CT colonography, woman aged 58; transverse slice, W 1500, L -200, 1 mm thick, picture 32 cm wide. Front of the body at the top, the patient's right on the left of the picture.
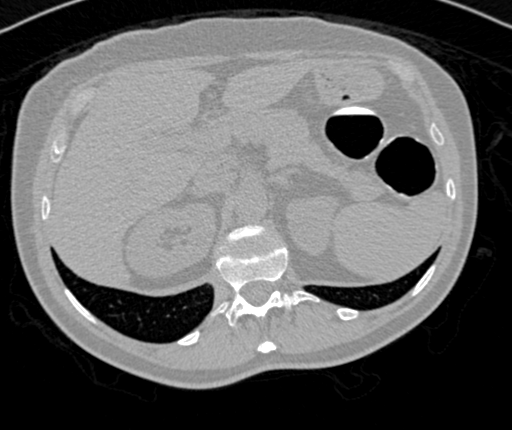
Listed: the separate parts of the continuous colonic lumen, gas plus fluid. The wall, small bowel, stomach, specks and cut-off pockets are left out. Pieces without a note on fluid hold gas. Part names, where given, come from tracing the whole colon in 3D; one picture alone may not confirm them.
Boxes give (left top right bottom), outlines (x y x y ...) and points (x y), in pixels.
Patient prone: fluid settles along the anterior wall.
Height: about 12 cm above the top of the iliac crests. The open lumen of the colon shows in 2 places.
1. Transverse colon near the splenic flexure, on the patient's left: (326 107 382 158); 3.1 cm wide; fluid fills about 15%, contrast-tagged, about 870 HU, up to 6 mm deep, fluid at (333 107 375 116).
2. Descending colon near the splenic flexure, on the patient's left: (376 137 434 194); 3.2 cm wide; gas-filled; some tagged residue lies along the wall.
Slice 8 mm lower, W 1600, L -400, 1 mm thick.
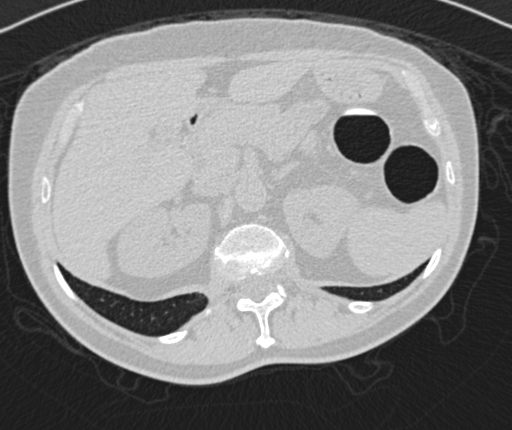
The open lumen of the colon shows in 2 places.
1. Transverse colon near the splenic flexure, on the patient's left: (334 109 389 162); 3.2 cm wide; fluid fills about 10%, contrast-tagged, about 660 HU, up to 5 mm deep, fluid at (344 109 375 116).
2. Descending colon near the splenic flexure, on the patient's left: (384 146 437 202); 3.2 cm wide.
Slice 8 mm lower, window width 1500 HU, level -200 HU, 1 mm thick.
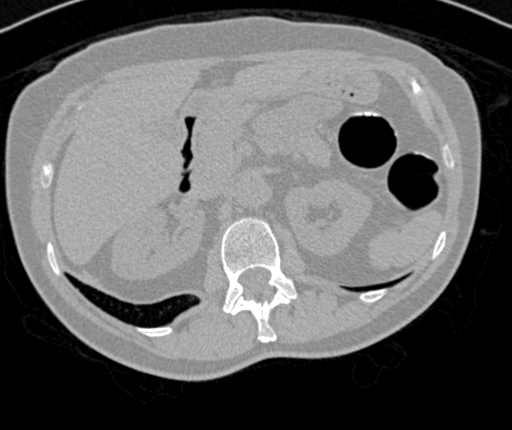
Colon lumen: 2 pieces.
1. Transverse colon near the splenic flexure, on the patient's left: (339 111 395 167); 3.4 cm wide; fluid fills about 5%, contrast-tagged, about 350 HU, up to 4 mm deep, fluid at (352 111 379 117).
2. Descending colon near the splenic flexure, on the patient's left: (388 154 437 208); 2.8 cm wide.